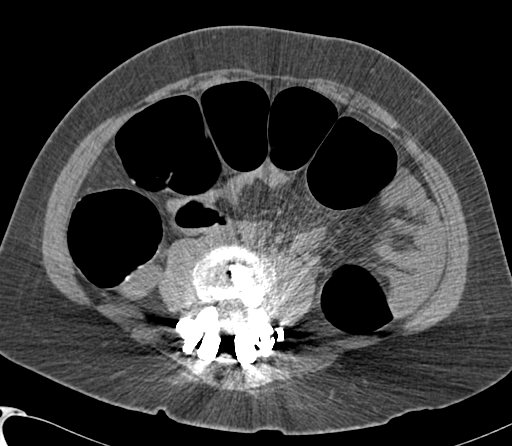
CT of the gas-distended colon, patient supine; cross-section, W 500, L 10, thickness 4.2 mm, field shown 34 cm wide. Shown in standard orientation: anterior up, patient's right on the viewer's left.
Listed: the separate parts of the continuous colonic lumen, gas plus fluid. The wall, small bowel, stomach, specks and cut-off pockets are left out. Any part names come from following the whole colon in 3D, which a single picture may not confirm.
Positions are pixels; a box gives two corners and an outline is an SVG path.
Level: about 3 cm above the iliac crests. The open lumen of the colon shows in 6 places.
1. Colonic loop, on the patient's right: x1=69 y1=190 x2=160 y2=285; 5.5 cm wide; no fluid.
2. Colonic loop, on the patient's right: x1=116 y1=96 x2=218 y2=193; 4.5 cm wide; gas-filled, no fluid.
3. Colonic loop, near the midline: x1=203 y1=83 x2=268 y2=170; 3.8 cm wide; no fluid.
4. Colonic loop, on the patient's left: x1=270 y1=88 x2=336 y2=168; 3.8 cm wide; no fluid.
5. Colonic loop, on the patient's left: x1=308 y1=118 x2=395 y2=208; 4.8 cm wide; gas only.
6. Colonic loop, on the patient's left: x1=322 y1=268 x2=390 y2=331; 3.6 cm wide; gas-filled, no fluid.